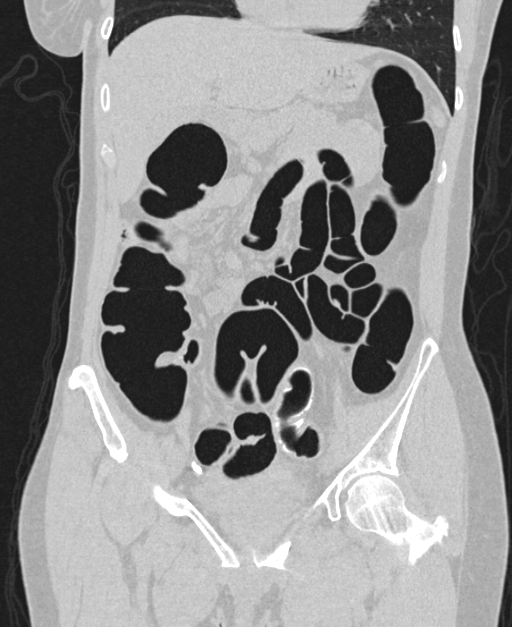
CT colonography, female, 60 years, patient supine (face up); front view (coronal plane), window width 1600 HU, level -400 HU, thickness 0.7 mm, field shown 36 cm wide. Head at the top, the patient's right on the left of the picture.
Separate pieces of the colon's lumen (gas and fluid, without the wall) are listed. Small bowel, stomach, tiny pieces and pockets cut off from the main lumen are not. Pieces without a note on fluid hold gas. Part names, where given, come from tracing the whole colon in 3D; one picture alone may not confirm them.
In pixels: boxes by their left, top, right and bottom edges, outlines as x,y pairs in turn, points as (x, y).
Colon lumen: 9 pieces.
Stretch from the ascending colon to the cecum, on the patient's right, at (l=102, t=247, r=190, b=420): 4.3 cm wide. Ascending colon, on the patient's right, at (l=137, t=223, r=158, b=239): 1.0 cm wide. Hepatic flexure running into the ascending colon, on the patient's right, at (l=141, t=124, r=226, b=217): 4.2 cm wide. Sigmoid colon, near the midline, at (l=216, t=310, r=297, b=400): 2.7 cm wide. Sigmoid colon, on the patient's left, at outline (296,367,305,367,309,372,311,380,309,406,296,417,292,417,291,419,290,417,289,419,277,419,278,410,282,406,284,392,286,389,292,387,288,380): 1.8 cm wide, gas, with bright residue at its wall. Sigmoid colon, near the midline, at outline (296,421,303,421,295,430,299,438,307,429,313,430,316,433,317,448,316,453,312,456,305,454,298,455,293,448,289,450,285,449,284,443,280,440,279,430,281,427,276,423): 1.4 cm wide, gas-filled; some tagged residue lies along the wall. Sigmoid-descending junction, on the patient's left, at outline (392,290,401,291,407,299,412,324,399,360,393,362,387,358,385,361,394,373,392,379,382,389,367,392,360,389,353,379,353,363,358,348,370,345,367,337,371,317): 2.9 cm wide. Transverse colon, on the patient's left, at (l=361, t=201, r=395, b=254): 2.3 cm wide. Descending colon running into the splenic flexure, on the patient's left, at (l=373, t=66, r=434, b=203): 3.4 cm wide.